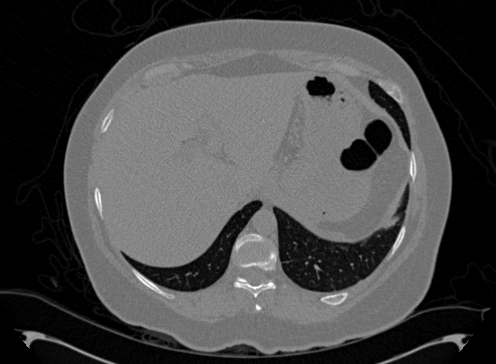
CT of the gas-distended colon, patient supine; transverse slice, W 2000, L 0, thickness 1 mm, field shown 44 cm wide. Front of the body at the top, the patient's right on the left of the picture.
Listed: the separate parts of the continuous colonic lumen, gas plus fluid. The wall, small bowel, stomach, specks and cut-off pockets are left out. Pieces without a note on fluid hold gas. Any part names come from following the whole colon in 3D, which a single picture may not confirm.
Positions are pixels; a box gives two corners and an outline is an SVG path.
Level: about 18 cm above the iliac crests. Colon lumen: 2 pieces.
1. Left colic (splenic) flexure, on the patient's left: x1=341 y1=140 x2=375 y2=169; 2.3 cm wide.
2. Left colic (splenic) flexure, on the patient's left: x1=365 y1=120 x2=391 y2=153; 2.1 cm wide.
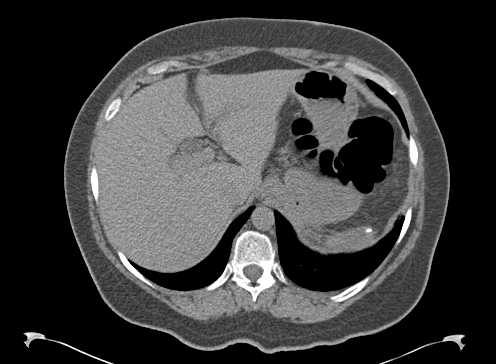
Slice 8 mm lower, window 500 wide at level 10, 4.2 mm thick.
Colon lumen: 4 pieces.
1. Transverse colon, on the patient's left: x1=294 y1=120 x2=310 y2=133; 1.2 cm wide.
2. Transverse colon, on the patient's left: x1=300 y1=136 x2=316 y2=147; 1.0 cm wide.
3. Transverse colon near the left colic (splenic) flexure, on the patient's left: x1=323 y1=153 x2=330 y2=164; 0.7 cm wide.
4. Left colic (splenic) flexure, on the patient's left: outline M373 117L385 122L390 128V153L388 160L379 165L384 175L374 180L369 190H363L350 177L341 174L335 160L346 168L339 154L343 147L359 139L358 135H351L352 127L359 121Z; 3.2 cm wide.
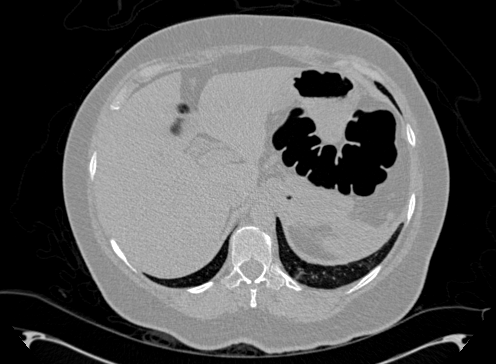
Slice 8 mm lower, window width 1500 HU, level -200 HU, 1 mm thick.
Colon lumen: one piece.
1. Left colic (splenic) flexure running into the transverse colon, on the patient's left: outline M298 108L302 112L297 117L309 118L314 124V130L307 136L314 135L320 140L310 149L318 148V157L324 146H333L335 166L343 157L346 144L361 145L345 135L348 123L358 120L354 116L357 111L391 113L396 155L391 165H379L386 176L371 193L357 194L352 183L348 193L341 192L337 183L333 188L316 185L308 178L311 168L302 175L296 170L298 160L289 166L285 164L282 155L287 146L277 149L273 136L291 111Z; 3.4 cm wide.